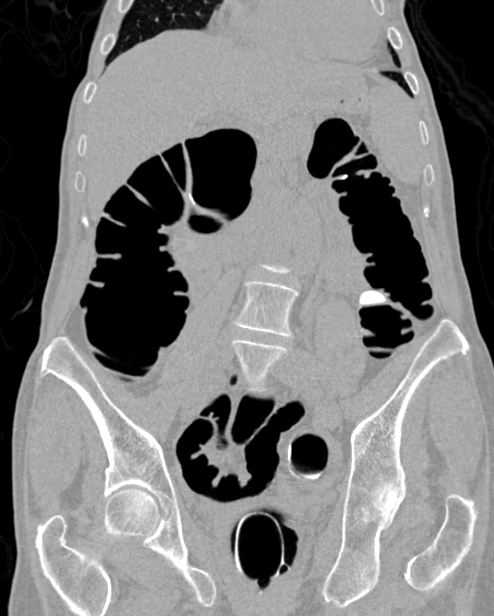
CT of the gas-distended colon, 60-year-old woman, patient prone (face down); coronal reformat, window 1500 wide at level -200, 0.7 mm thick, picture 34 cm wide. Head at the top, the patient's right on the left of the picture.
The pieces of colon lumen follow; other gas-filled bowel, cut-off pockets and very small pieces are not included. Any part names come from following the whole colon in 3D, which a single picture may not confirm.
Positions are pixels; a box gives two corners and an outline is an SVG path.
Colon lumen: 9 pieces.
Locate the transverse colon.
On the patient's right, x1=189 y1=215 x2=219 y2=232, 1.1 cm wide, gas only; on the patient's left, outline M369 155L375 158L374 168L358 169L353 175L368 179L372 172H377L388 178L387 185L393 187L390 195L399 200L426 267L427 274L420 281L427 283L431 295L419 303L432 309L426 318H418L399 300H392L384 287L370 284L364 271L376 265L367 260L373 253L359 250L353 238L354 224L340 209L339 200L348 192L337 191L332 185L349 174L333 176L334 172Z, 3.6 cm wide, gas, with bright residue at its wall.
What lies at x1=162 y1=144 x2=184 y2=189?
Hepatic flexure, 1.1 cm wide, gas only.
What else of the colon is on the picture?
Ascending colon near the hepatic flexure, on the patient's right, outline M156 156L182 199L178 218L169 224L161 223L156 230L167 238L158 250L169 254L173 262L166 271L179 272L186 282V291L175 289L172 294L186 296L188 303L175 339L158 347L154 362L141 368L146 370L143 374L133 375L105 366L95 355L110 357L89 340L85 319L88 307L80 302L87 285H105L104 281L90 279L97 259L122 257L120 252L96 250L101 218L127 226L104 210L108 201L120 187L126 186L151 208L146 197L127 182L141 164Z, 5.7 cm wide, gas only.
Hepatic flexure, on the patient's right, x1=185 y1=129 x2=255 y2=218, 4.2 cm wide, gas-filled; some tagged residue lies along the wall.
Rectum, near the midline, x1=239 y1=513 x2=296 y2=586, 3.8 cm wide, gas, with bright residue at its wall.
Sigmoid colon, on the patient's left, x1=292 y1=434 x2=327 y2=470, 2.2 cm wide, gas, with bright residue at its wall.
Splenic flexure, on the patient's left, outline M334 118L342 119L349 126L353 136L358 137V140L346 154L332 164L327 175L316 177L308 169V159L313 148L315 134L323 122Z, 2.6 cm wide, no fluid.
Junction of the sigmoid and descending colon, on the patient's left, x1=359 y1=306 x2=412 y2=347, 2.1 cm wide, gas-filled; some tagged residue lies along the wall.